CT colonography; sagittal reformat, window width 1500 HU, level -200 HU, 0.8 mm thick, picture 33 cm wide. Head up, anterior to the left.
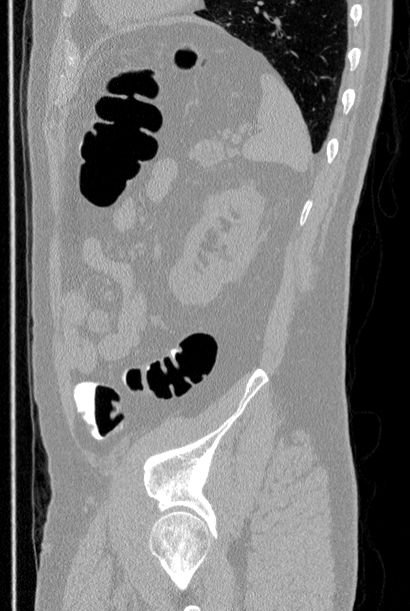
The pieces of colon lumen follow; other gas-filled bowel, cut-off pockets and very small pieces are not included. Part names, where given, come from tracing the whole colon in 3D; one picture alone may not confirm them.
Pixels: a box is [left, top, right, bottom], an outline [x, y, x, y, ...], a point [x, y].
Position: prone, as the fluid layers on the front side.
The plane lies 9 cm left of the midline. 5 separate pieces of colon lumen.
| Part | Place | Width | Content |
| --- | --- | --- | --- |
| sigmoid colon | outline [77, 384, 96, 384, 97, 386, 110, 388, 117, 394, 118, 399, 112, 398, 110, 400, 112, 408, 108, 416, 112, 421, 120, 414, 122, 417, 111, 429, 100, 436, 92, 434, 89, 423, 77, 408, 74, 397, 74, 389] | 2.7 cm | about 50% fluid, tagged bright, near 790 HU, up to 22 mm deep, fluid at [74, 384, 100, 436] |
| transverse colon near the left colic (splenic) flexure | outline [147, 70, 152, 72, 149, 76, 157, 86, 156, 94, 148, 97, 134, 92, 132, 97, 154, 106, 161, 116, 156, 131, 138, 128, 155, 140, 156, 151, 151, 158, 136, 161, 137, 172, 125, 181, 112, 203, 96, 205, 81, 192, 81, 168, 86, 162, 82, 147, 88, 132, 97, 135, 95, 124, 115, 122, 99, 116, 96, 105, 104, 97, 126, 100, 128, 95, 109, 91, 110, 81, 123, 74] | 4.2 cm | gas-filled, no fluid |
| junction of the sigmoid and descending colon | [123, 369, 142, 388] | 1.2 cm | 10% of it is fluid, tagged (340 HU), up to 4 mm deep, fluid at [123, 372, 127, 381] |
| descending colon near the sigmoid colon | outline [196, 333, 209, 335, 216, 344, 210, 370, 202, 373, 201, 379, 196, 382, 188, 375, 183, 375, 183, 379, 190, 386, 179, 395, 170, 382, 167, 386, 171, 396, 158, 396, 150, 388, 147, 378, 151, 364, 158, 361, 160, 369, 166, 374, 168, 368, 164, 359, 167, 357, 178, 369, 180, 365, 176, 354, 180, 354, 183, 350, 180, 343] | 2.7 cm | gas-filled; some tagged residue lies along the wall |
| left colic (splenic) flexure | [175, 51, 196, 67] | 1.4 cm | no fluid |